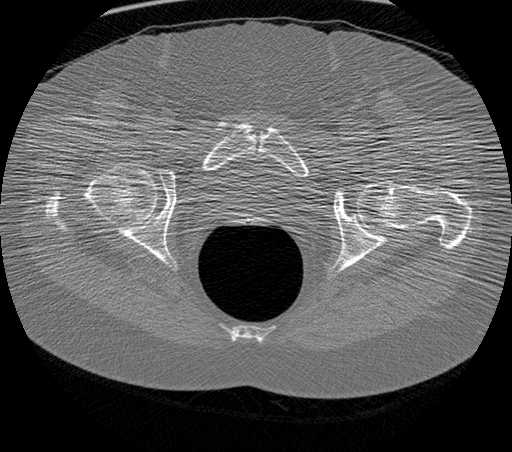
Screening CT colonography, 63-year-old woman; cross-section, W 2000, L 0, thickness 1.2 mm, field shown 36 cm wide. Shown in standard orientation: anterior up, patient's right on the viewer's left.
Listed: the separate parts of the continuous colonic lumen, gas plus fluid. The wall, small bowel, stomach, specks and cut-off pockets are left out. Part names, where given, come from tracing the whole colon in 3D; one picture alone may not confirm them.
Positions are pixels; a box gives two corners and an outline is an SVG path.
The fluid lies against the anterior wall of the bowel, so the patient is prone.
Height: about 14 cm below the top of the iliac crests. Colon lumen: one piece.
Rectum, across the midline, at x1=199 y1=214 x2=302 y2=321: 6.9 cm wide, about 5% fluid, tagged bright, near 230 HU, up to 10 mm deep, fluid at x1=221 y1=214 x2=278 y2=227.